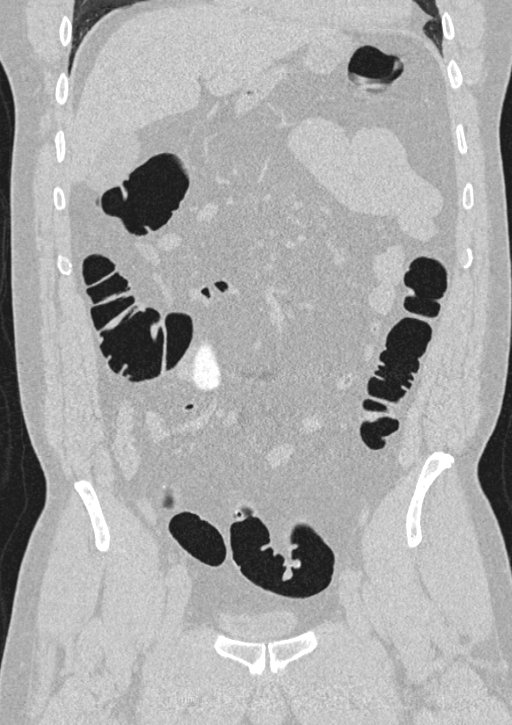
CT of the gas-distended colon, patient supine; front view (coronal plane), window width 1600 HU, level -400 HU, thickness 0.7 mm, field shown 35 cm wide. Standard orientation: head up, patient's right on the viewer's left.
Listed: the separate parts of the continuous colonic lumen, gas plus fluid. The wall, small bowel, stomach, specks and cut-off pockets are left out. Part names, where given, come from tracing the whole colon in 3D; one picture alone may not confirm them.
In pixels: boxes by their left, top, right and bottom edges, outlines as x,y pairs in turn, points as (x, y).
Colon lumen: 14 pieces.
Ascending colon, on the patient's right, at (l=83, t=255, r=113, b=284): 1.6 cm wide, gas-filled, no fluid. Ascending colon, on the patient's right, at outline (116,273,126,281,126,287,124,288,125,290,113,292,112,294,104,296,101,298,102,299,94,303,92,297,88,294,87,289,94,287,95,285,107,280): 1.1 cm wide, gas-filled, no fluid. Ascending colon, on the patient's right, at outline (131,296,133,298,132,303,107,321,101,327,97,328,95,326,91,313,92,307,113,302,118,298,127,298): 1.3 cm wide, gas-filled, no fluid. Ascending colon, on the patient's right, at (l=100, t=309, r=162, b=381): 2.9 cm wide, gas-filled, no fluid. Transverse colon running into the hepatic flexure, on the patient's right, at outline (164,153,171,154,177,161,188,181,187,187,165,223,154,230,144,224,145,233,131,232,121,217,103,209,102,197,106,191,118,187,125,201,128,191,124,181,128,181,130,175,151,158): 3.7 cm wide, no fluid. Cecum near the ascending colon, on the patient's right, at (l=166, t=313, r=191, b=369): 1.8 cm wide, gas-filled, no fluid. Sigmoid colon, on the patient's right, at outline (182,513,196,515,218,532,225,549,224,558,220,563,211,565,203,562,185,549,173,536,169,527,170,522,174,516): 2.4 cm wide, gas only. Cecum, on the patient's right, at (l=190, t=346, r=219, b=391): 2.0 cm wide, filled with fluid, tagged (400 HU). Sigmoid colon, near the midline, at outline (249,516,256,517,268,532,269,541,259,550,269,548,273,557,279,554,283,558,282,581,293,577,292,567,298,570,302,565,298,557,292,557,299,545,292,541,293,532,299,527,309,528,332,553,328,584,316,593,292,596,272,591,245,576,233,557,231,525): 2.3 cm wide, gas-filled, no fluid. Splenic flexure, on the patient's left, at outline (364,46,371,46,386,56,396,57,397,58,393,60,391,73,401,68,402,70,398,76,386,83,381,78,362,76,361,74,349,71,348,67,354,53): 2.1 cm wide, no fluid. Junction of the sigmoid and descending colon, on the patient's left, at outline (382,418,396,420,398,422,397,428,388,434,380,436,380,439,384,442,382,447,371,448,363,440,361,435,361,427,364,422,371,423): 1.4 cm wide, gas only. Junction of the sigmoid and descending colon, on the patient's left, at (l=363, t=399, r=385, b=410): 0.7 cm wide, gas only. Descending colon near the sigmoid colon, on the patient's left, at outline (405,318,426,322,430,328,430,338,423,352,416,358,417,369,408,374,412,377,406,380,410,385,408,388,404,384,400,385,403,395,396,400,373,396,369,393,369,380,373,377,385,379,375,374,380,369,379,365,384,367,386,364,380,356,387,349,388,334): 2.6 cm wide, gas only. Descending colon, on the patient's left, at (l=404, t=258, r=446, b=316): 2.5 cm wide, gas only.